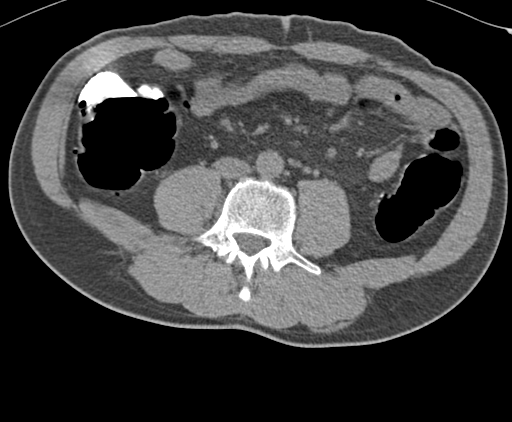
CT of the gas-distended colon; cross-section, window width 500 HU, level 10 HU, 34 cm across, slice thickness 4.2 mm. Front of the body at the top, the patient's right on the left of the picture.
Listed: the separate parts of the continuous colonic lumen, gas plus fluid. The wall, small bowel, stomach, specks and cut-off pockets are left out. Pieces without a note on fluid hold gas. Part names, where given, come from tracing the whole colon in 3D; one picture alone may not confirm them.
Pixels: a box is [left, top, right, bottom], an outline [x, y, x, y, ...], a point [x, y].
The fluid lies against the front wall of the bowel, so the patient is prone.
The slice lies at the top of the iliac crests. 2 separate pieces of colon lumen.
| Part | Side | Place | Width | Content |
| --- | --- | --- | --- | --- |
| cecum near the ascending colon | on the patient's right | [79, 72, 174, 188] | 4.7 cm | fluid fills about 15%, tagged (1440 HU), up to 20 mm deep, fluid at [101, 72, 162, 101] |
| descending colon near the sigmoid colon | on the patient's left | outline [432, 157, 449, 162, 458, 178, 457, 188, 443, 204, 430, 199, 424, 202, 431, 215, 421, 223, 415, 223, 409, 234, 397, 240, 387, 239, 377, 223, 381, 207, 397, 195, 403, 186, 406, 171, 414, 162] | 2.8 cm | gas |